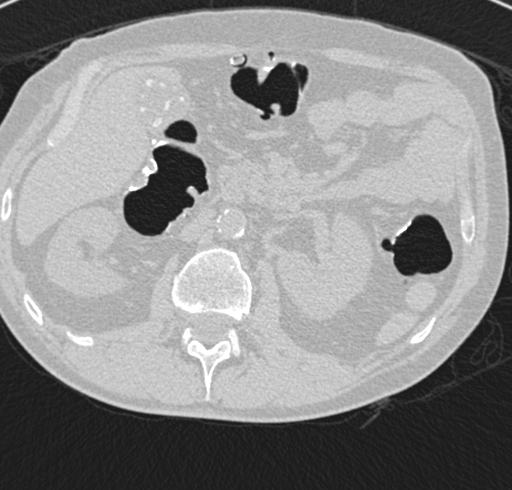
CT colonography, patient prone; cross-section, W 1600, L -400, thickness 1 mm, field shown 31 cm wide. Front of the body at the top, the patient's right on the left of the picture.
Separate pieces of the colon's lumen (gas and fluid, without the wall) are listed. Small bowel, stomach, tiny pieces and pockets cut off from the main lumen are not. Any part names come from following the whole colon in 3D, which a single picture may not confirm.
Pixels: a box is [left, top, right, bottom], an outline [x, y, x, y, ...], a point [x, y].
The slice lies about 7 cm above the top of the iliac crests. Colon lumen: 4 pieces.
1. Hepatic flexure, on the patient's right: outline [162, 146, 177, 148, 198, 158, 204, 167, 207, 188, 199, 192, 194, 185, 188, 185, 185, 192, 193, 199, 192, 204, 183, 207, 160, 233, 144, 234, 127, 222, 124, 201, 131, 192, 148, 184, 148, 168, 154, 174, 158, 171, 153, 152]; 2.7 cm wide; gas, with bright residue at its wall.
2. Hepatic flexure, near the midline: [165, 121, 196, 141]; 1.2 cm wide; filled with gas.
3. Transverse colon, on the patient's left: outline [280, 63, 285, 64, 293, 76, 298, 72, 297, 65, 304, 67, 306, 78, 302, 86, 297, 81, 295, 107, 291, 113, 282, 114, 280, 103, 272, 102, 268, 107, 272, 112, 267, 118, 263, 118, 261, 116, 265, 112, 261, 108, 234, 92, 231, 85, 232, 76, 242, 68, 250, 68, 255, 70, 257, 84, 261, 85]; 1.9 cm wide; no fluid.
4. Descending colon, on the patient's left: outline [419, 216, 430, 216, 438, 222, 450, 248, 450, 260, 444, 268, 436, 272, 415, 271, 412, 274, 404, 274, 395, 264, 395, 253, 384, 248, 382, 243, 388, 240, 394, 245, 397, 237]; 3.0 cm wide; gas-filled; some tagged residue lies along the wall.